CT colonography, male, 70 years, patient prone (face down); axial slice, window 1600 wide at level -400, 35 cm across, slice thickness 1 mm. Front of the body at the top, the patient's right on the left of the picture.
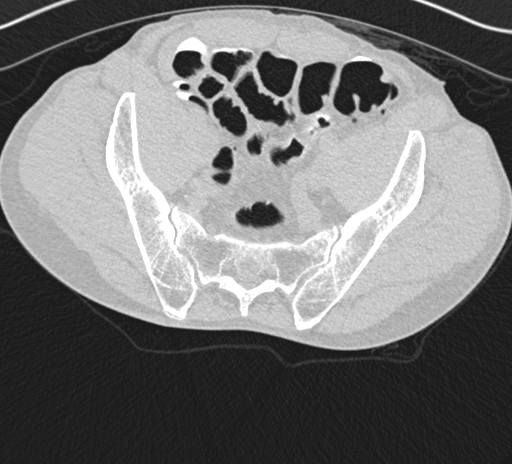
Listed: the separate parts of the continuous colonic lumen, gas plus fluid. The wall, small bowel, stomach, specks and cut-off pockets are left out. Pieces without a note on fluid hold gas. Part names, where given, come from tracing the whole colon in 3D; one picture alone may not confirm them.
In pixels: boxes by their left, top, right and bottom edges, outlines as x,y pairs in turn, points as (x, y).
Level: about 8 cm below the iliac crests. 4 separate pieces of colon lumen.
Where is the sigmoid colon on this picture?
Near the midline, (l=213, t=147, r=232, b=169), 1.1 cm wide; near the midline, (l=214, t=173, r=229, b=182), 0.6 cm wide; near the midline, (l=237, t=203, r=280, b=225), 1.4 cm wide; on the patient's left, outline (355,57,371,58,373,63,381,69,378,79,384,84,392,85,396,89,396,94,392,98,390,88,379,104,374,102,367,111,363,111,360,109,360,96,353,92,351,97,354,108,346,114,335,106,334,99,342,70), 2.5 cm wide, about 5% fluid, tagged (630 HU), up to 4 mm deep, fluid at (l=351, t=57, r=373, b=62).